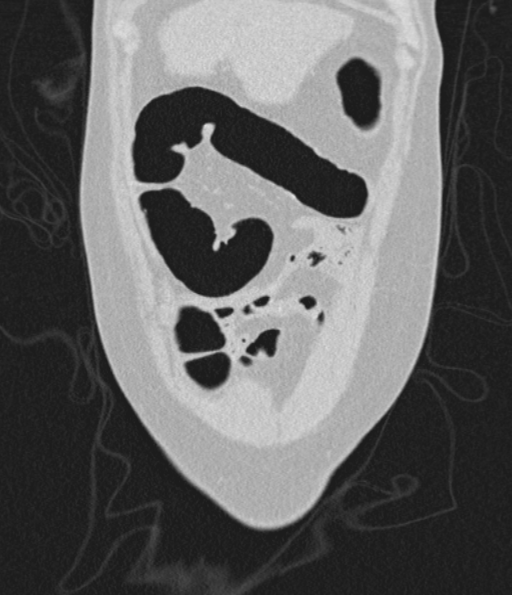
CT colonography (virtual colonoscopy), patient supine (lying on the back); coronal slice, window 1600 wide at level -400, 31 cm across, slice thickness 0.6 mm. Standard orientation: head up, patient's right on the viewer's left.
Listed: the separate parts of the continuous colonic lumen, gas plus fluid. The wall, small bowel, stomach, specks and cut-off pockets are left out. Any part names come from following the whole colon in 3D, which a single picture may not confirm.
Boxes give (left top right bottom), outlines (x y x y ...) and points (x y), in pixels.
The open lumen of the colon shows in 5 places.
Transverse colon, across the midline, at outline (196 87 219 93 240 108 282 127 319 158 360 177 366 189 360 212 345 217 323 213 303 203 290 189 227 157 211 141 216 126 213 121 201 125 200 140 194 145 190 147 181 141 169 147 183 159 174 178 166 182 138 179 133 148 140 113 158 97): 3.1 cm wide, gas only. Transverse colon, on the patient's right, at outline (162 189 176 190 190 208 209 217 215 235 211 244 214 252 222 242 226 246 234 237 237 223 246 219 264 222 272 238 265 262 256 274 235 291 220 296 202 295 179 279 152 237 147 209 142 208 140 200 143 193): 3.5 cm wide, filled with gas. Cecum, on the patient's right, at (176 307 224 351): 2.4 cm wide, gas-filled, no fluid. Cecum, on the patient's right, at (186 353 229 386): 1.9 cm wide, gas only. Left colic (splenic) flexure running into the transverse colon, on the patient's left, at (338 59 379 125): 2.3 cm wide, gas-filled, no fluid.